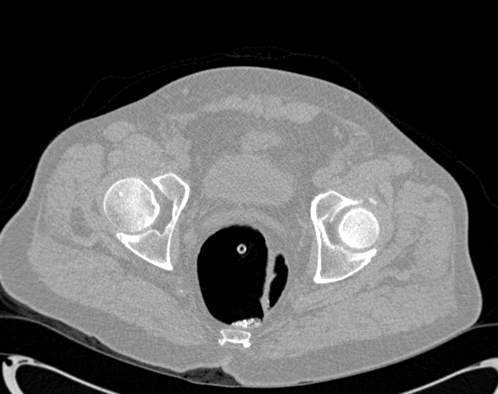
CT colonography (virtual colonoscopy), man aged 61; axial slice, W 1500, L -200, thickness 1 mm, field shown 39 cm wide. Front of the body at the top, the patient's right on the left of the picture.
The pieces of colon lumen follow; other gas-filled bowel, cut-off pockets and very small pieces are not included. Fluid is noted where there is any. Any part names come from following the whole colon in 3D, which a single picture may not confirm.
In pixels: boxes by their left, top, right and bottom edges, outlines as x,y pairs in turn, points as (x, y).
Position: supine, as the fluid layers on the posterior side.
Height: about 14 cm below the iliac crests. The open lumen of the colon shows in 2 places.
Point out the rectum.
(l=198, t=226, r=266, b=327), 5.3 cm wide, 5% of it is fluid, tagged (280 HU), up to 9 mm deep, fluid at (l=233, t=317, r=260, b=327); rectum near the sigmoid colon, near the midline, outline (279,255,283,258,283,263,287,269,286,279,276,301,272,306,270,306,269,294,271,290,271,283,277,275,277,273,274,270,276,259), 1.0 cm wide.